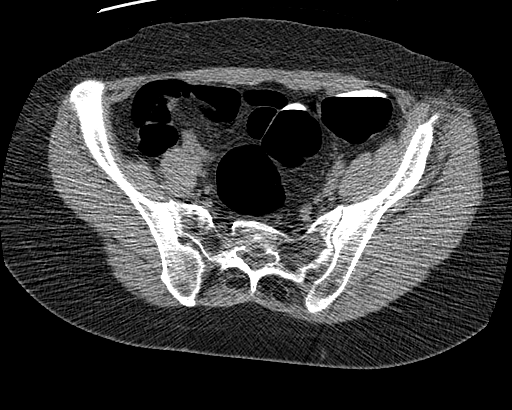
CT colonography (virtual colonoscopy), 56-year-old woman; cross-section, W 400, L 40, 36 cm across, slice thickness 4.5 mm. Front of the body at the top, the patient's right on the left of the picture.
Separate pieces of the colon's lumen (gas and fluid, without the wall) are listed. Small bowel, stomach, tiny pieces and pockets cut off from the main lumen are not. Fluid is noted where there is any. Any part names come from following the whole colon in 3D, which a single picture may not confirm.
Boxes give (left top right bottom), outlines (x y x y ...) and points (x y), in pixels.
Patient prone (lying on the front): fluid settles along the anterior wall.
Level: about 7 cm below the iliac crests. Colon lumen: 3 pieces.
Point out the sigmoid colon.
Sigmoid colon near the rectum, near the midline, (217 147 282 212), 3.9 cm wide; on the patient's left, (263 105 319 164), 3.0 cm wide, fluid fills about 5%, tagged bright, near 970 HU, up to 5 mm deep, fluid at (285 105 303 111); on the patient's left, (322 90 390 142), 3.3 cm wide, fluid fills about 10%, tagged bright, near 920 HU, up to 7 mm deep, fluid at (335 90 385 99).